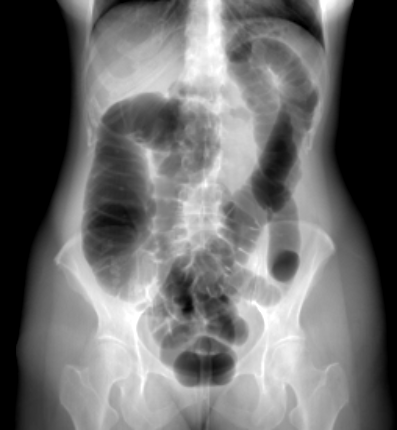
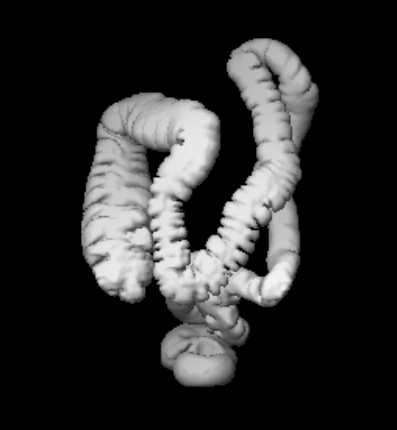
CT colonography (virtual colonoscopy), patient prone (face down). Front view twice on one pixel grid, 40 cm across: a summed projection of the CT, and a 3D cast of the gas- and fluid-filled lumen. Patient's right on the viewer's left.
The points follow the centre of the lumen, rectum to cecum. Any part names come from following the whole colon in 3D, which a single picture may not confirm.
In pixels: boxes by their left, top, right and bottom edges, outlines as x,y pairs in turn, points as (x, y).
Rectum: (191, 377) -> (204, 366) -> (193, 363) -> (178, 353).
Rectosigmoid region: (178, 353) -> (204, 338) -> (213, 313).
Sigmoid colon: (213, 313) -> (182, 304) -> (180, 281) -> (207, 270) -> (210, 296) -> (225, 322) -> (233, 328) -> (218, 301) -> (240, 280) -> (269, 298) -> (284, 272).
Sigmoid-descending junction: (284, 272) -> (281, 263) -> (284, 233) -> (283, 214).
Descending colon: (283, 214) -> (267, 183) -> (283, 148) -> (297, 111) -> (293, 78) -> (289, 70).
Left colic (splenic) flexure: (289, 70) -> (262, 52) -> (240, 65).
Transverse colon: (240, 65) -> (259, 95) -> (272, 129) -> (278, 164) -> (263, 192) -> (240, 222) -> (221, 257) -> (191, 283) -> (172, 260) -> (168, 220) -> (172, 183) -> (200, 154) -> (190, 127) -> (160, 124).
Right colic (hepatic) flexure: (160, 124) -> (140, 115) -> (117, 138).
Ascending colon: (117, 138) -> (121, 174) -> (117, 201).
Cecum-ascending junction: (117, 201) -> (113, 231).
Cecum: (113, 231) -> (124, 257) -> (128, 264).
Length along the centre, lowest rectum to cecum: 168 cm. It holds 1,810 mL of gas and 30 mL of fluid. Widest in the ascending colon, 4.9 cm. The splenic flexure is 16 cm and the hepatic flexure 10 cm above the top of the iliac crests. The transverse colon reaches down to 7 cm below the top of the iliac crests.